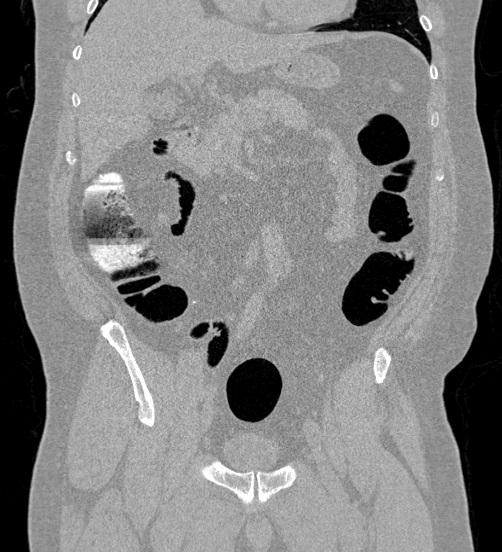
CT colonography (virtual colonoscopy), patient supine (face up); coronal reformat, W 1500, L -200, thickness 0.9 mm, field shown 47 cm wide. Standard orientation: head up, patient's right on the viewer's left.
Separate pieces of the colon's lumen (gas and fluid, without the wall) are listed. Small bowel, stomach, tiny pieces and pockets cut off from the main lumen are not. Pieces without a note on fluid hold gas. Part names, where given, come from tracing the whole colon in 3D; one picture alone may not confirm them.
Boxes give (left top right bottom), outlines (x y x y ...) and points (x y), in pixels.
The open lumen of the colon shows in 8 places.
| Part | Side | Place | Width | Content |
| --- | --- | --- | --- | --- |
| ascending colon near the cecum | on the patient's right | outline (109 173 119 177 126 201 124 211 145 236 145 247 151 250 149 257 155 259 159 267 138 278 113 280 113 273 101 269 91 254 83 203 90 185) | 4.9 cm | part gas, part fluid |
| cecum | on the patient's right | outline (153 276 158 276 159 280 147 287 134 292 119 292 118 287 121 285) | 1.1 cm | gas |
| cecum | on the patient's right | outline (163 285 180 288 186 296 186 306 182 312 170 319 154 321 136 310 135 304 128 304 125 300 140 293 144 297 147 293) | 3.1 cm | gas |
| rectosigmoid region | near the midline | (227 358 281 421) | 4.9 cm | gas |
| descending colon near the sigmoid colon | on the patient's left | outline (381 252 390 253 407 262 413 260 412 268 404 274 403 279 398 279 399 284 392 293 384 287 381 289 387 298 380 299 373 295 370 297 373 304 386 304 386 309 379 316 363 324 354 324 342 309 345 290 365 261 373 253) | 3.3 cm | gas |
| descending colon | on the patient's left | (358 114 408 165) | 4.1 cm | gas |
| descending colon | on the patient's left | (369 192 412 241) | 3.4 cm | gas |
| descending colon | on the patient's left | outline (411 162 412 167 409 170 410 173 406 175 406 183 402 190 396 191 384 187 383 182 386 177 400 177 404 175 402 172 393 170 396 166 408 164) | 1.4 cm | gas |